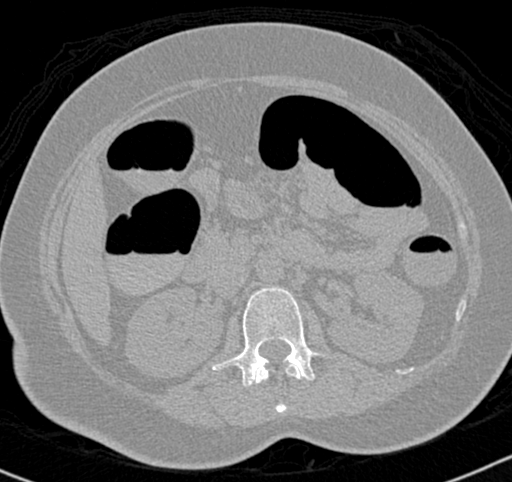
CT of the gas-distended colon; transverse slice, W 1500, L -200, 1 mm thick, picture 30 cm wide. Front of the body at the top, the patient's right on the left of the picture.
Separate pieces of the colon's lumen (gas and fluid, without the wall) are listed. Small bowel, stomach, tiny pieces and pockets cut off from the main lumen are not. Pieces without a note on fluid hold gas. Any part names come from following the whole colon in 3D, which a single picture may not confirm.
Positions are pixels; a box gives two corners and an outline is an SVG path.
Patient supine: fluid settles along the back wall.
Level: about 9 cm above the top of the iliac crests. 4 separate pieces of colon lumen.
Ascending colon, on the patient's right, at x1=105 y1=189 x2=199 y2=293: 4.4 cm wide, 40% of it is fluid, not tagged, about 70 HU, up to 25 mm deep, fluid at x1=105 y1=251 x2=189 y2=293. Transverse colon, on the patient's right, at x1=107 y1=121 x2=192 y2=191: 4.0 cm wide, fluid fills about 25%, untagged (30 HU), up to 15 mm deep, fluid at x1=113 y1=167 x2=184 y2=191. Transverse colon, on the patient's left, at outline M289 96L330 102L382 136L416 179L419 203L411 206L408 213L394 215L379 211V205L363 202L339 182L333 167H324L309 157L302 137L297 140V160L292 166L278 169L266 164L259 150L263 116L274 102Z: 3.7 cm wide, under 5% fluid, not tagged, about 40 HU, up to 6 mm deep, fluid at x1=378 y1=205 x2=411 y2=215. Descending colon, on the patient's left, at x1=410 y1=236 x2=450 y2=282: 2.4 cm wide, fluid fills about 70%, untagged (30 HU), up to 19 mm deep, fluid at x1=410 y1=250 x2=450 y2=282.